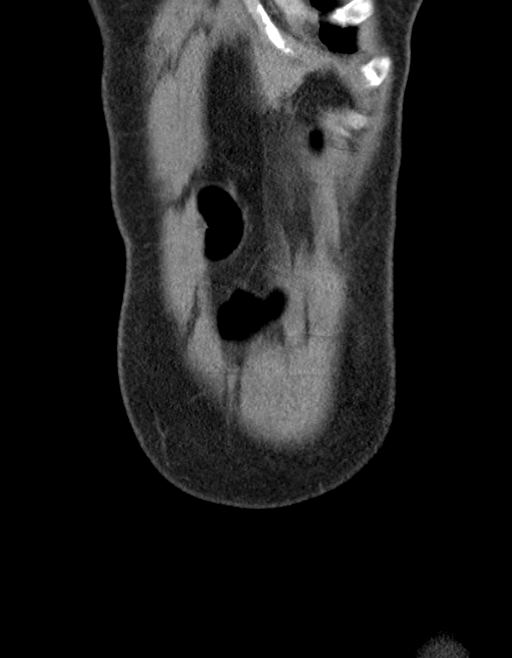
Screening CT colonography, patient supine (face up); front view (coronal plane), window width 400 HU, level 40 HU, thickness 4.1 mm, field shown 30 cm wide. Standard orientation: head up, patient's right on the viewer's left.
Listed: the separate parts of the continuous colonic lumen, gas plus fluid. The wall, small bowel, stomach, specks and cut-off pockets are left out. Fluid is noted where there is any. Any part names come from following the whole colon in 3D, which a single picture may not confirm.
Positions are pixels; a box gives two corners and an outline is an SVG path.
Colon lumen: 2 pieces.
1. Colonic loop, on the patient's right: x1=206 y1=195 x2=236 y2=250; 1.5 cm wide.
2. Colonic loop, near the midline: x1=228 y1=303 x2=243 y2=323; 0.8 cm wide.